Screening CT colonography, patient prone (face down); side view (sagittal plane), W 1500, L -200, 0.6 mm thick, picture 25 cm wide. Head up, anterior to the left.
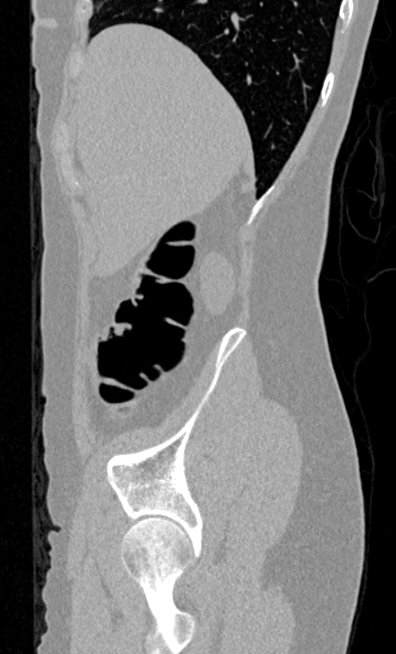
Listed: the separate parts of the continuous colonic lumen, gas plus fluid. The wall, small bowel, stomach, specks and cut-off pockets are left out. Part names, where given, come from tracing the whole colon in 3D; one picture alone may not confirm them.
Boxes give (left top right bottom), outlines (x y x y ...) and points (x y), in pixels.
The plane lies 10 cm right of the midline. 3 separate pieces of colon lumen.
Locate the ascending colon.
Outline (143 275 153 276 159 284 182 284 191 298 192 313 186 324 163 317 166 323 183 330 181 357 167 370 155 362 152 366 158 375 154 379 139 371 146 384 134 388 100 374 98 368 93 373 87 366 94 355 98 362 99 343 112 338 112 333 121 337 125 330 133 328 129 322 116 322 116 314 122 302 129 299 136 307 136 299 144 297 137 292), 2.8 cm wide, a little fluid, up to 7 mm deep, fluid at (87 355 97 373); (100 384 132 402), 1.0 cm wide, gas only; right colic (hepatic) flexure running into the ascending colon, outline (187 221 193 225 194 229 190 240 169 240 165 243 168 246 191 246 193 248 193 258 189 268 178 278 153 272 147 262 161 238 175 225), 1.9 cm wide, filled with gas.